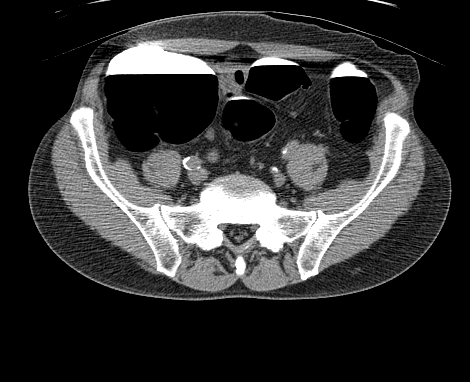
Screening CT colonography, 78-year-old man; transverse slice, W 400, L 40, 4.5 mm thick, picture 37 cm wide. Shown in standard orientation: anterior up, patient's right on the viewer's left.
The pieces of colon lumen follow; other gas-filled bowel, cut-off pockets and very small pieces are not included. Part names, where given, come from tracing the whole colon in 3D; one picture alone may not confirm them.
Boxes give (left top right bottom), outlines (x y x y ...) and points (x y), in pixels.
The fluid lies against the anterior wall of the bowel, so the patient is prone.
Height: about 5 cm below the iliac crests. Colon lumen: 5 pieces.
1. Loop of colon, on the patient's right: (106 47 216 142); 4.8 cm wide; fluid fills about 30%, tagged (930 HU), up to 23 mm deep, fluid at (108 47 213 76).
2. Loop of colon, on the patient's right: outline (116 124 123 125 151 135 155 138 155 142 147 148 132 148 123 141 116 127); 1.4 cm wide; no fluid.
3. Loop of colon, near the midline: outline (235 97 244 97 248 101 269 111 273 116 273 123 270 128 251 138 241 138 236 135 242 131 243 127 241 122 234 114 228 118 226 117 227 107); 2.3 cm wide; filled with gas.
4. Loop of colon, on the patient's left: (246 58 309 98); 3.1 cm wide; 15% of it is fluid, tagged bright, near 580 HU, up to 8 mm deep, fluid at (252 58 295 67).
5. Loop of colon, on the patient's left: (332 64 375 139); 3.2 cm wide; 15% of it is fluid, tagged bright, near 700 HU, up to 12 mm deep, fluid at (332 64 365 79).